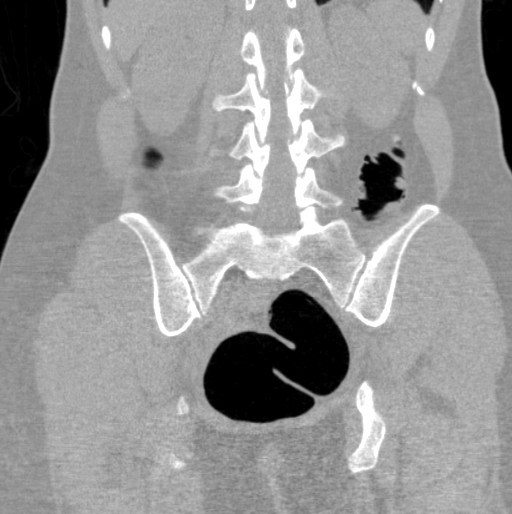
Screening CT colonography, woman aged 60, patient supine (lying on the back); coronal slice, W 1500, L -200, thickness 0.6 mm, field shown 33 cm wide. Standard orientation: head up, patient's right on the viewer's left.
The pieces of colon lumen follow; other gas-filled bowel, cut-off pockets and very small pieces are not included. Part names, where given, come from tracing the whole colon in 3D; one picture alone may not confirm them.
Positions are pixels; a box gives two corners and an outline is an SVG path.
2 separate pieces of colon lumen.
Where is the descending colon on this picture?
On the patient's left, outline M381 153L397 163L399 171L393 177L392 185L401 192L397 199L384 202L379 209L367 215L359 207L361 200L368 199L366 182L360 177L363 174L362 168L370 162L378 165L377 158Z, 1.8 cm wide, filled with gas.
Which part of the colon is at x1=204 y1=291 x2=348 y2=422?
Rectum near the sigmoid colon, 4.4 cm wide, gas only.